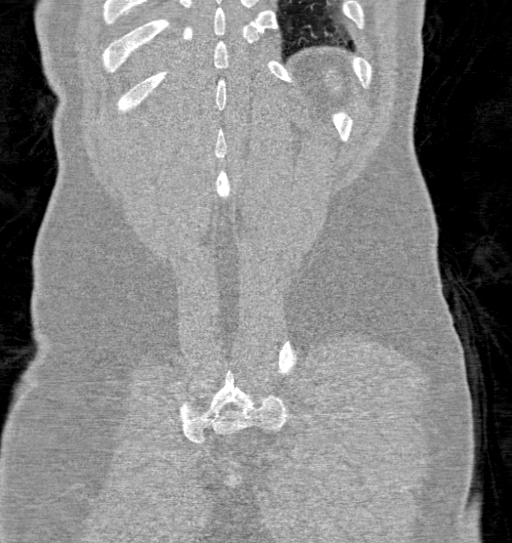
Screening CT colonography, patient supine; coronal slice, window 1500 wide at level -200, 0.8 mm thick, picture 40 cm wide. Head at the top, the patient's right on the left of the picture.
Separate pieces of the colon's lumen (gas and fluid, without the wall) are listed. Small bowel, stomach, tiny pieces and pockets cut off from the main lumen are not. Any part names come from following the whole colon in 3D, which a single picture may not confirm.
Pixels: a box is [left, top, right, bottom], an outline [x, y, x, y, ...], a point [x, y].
The open lumen of the colon shows in one place.
Rectum, near the midline, at [222, 451, 245, 460]: 0.4 cm wide, part gas, part fluid.